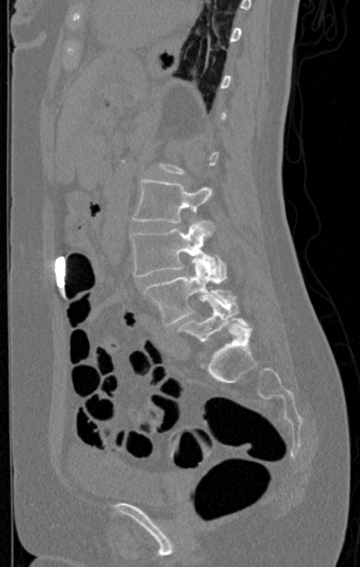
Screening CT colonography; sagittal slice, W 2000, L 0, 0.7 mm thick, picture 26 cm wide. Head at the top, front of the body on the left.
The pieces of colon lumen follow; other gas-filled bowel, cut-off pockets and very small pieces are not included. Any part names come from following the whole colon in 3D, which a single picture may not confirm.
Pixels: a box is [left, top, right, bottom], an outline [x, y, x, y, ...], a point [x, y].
Position: prone, as the fluid layers on the anterior side.
The plane lies 2 cm left of the midline. 5 separate pieces of colon lumen.
Transverse colon at [55, 251, 93, 298]: 2.6 cm wide, fluid fills about 35%, tagged (1560 HU), up to 13 mm deep, fluid at [55, 251, 72, 297]. Sigmoid colon at [127, 432, 151, 456]: 1.5 cm wide, gas-filled, no fluid. Sigmoid colon at [174, 432, 201, 467]: 1.6 cm wide, filled with gas. Rectum at [195, 460, 269, 519]: 3.6 cm wide, gas only. Upper rectum or lowest sigmoid colon at outline [215, 398, 229, 400, 263, 417, 284, 443, 282, 456, 276, 460, 260, 459, 249, 454, 248, 451, 253, 448, 251, 442, 234, 445, 220, 441, 204, 418, 207, 402]: 2.9 cm wide, filled with gas.